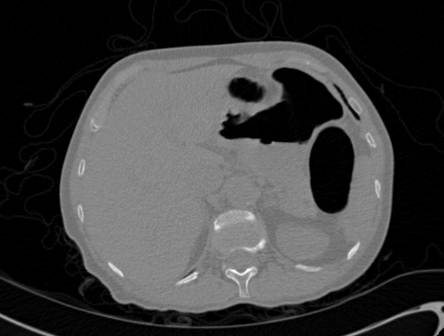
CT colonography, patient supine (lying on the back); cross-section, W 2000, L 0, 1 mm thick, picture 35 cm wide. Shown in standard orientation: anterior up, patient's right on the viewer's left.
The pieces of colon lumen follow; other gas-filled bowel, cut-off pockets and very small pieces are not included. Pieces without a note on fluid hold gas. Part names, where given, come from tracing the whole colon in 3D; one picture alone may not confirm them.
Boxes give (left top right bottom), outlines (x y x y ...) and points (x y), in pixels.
Level: about 14 cm above the top of the iliac crests. The open lumen of the colon shows in 2 places.
1. Transverse colon, near the midline: (230 78 261 100); 1.4 cm wide.
2. Splenic flexure, on the patient's left: (310 127 353 212); 3.4 cm wide.
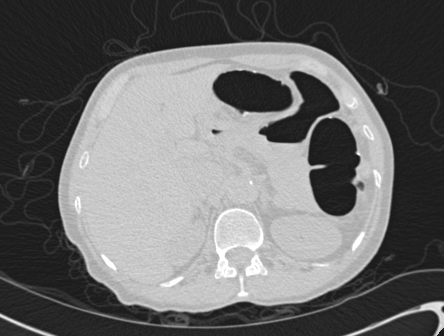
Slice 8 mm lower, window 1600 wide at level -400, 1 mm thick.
Colon lumen: 2 pieces.
1. Transverse colon, near the midline: (213 71 291 111); 3.0 cm wide.
2. Splenic flexure, on the patient's left: (309 118 359 215); 3.4 cm wide.
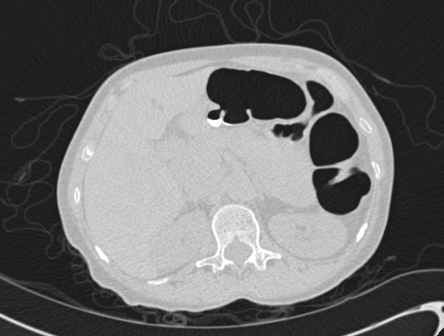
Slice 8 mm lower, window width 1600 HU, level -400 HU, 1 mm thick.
Colon lumen: 3 pieces.
1. Transverse colon, near the midline: (207 68 305 125); 3.4 cm wide; under 5% fluid, tagged (1000 HU), up to 6 mm deep, fluid at (207 118 226 125).
2. Splenic flexure, on the patient's left: (310 113 357 165); 3.5 cm wide.
3. Descending colon running into the splenic flexure, on the patient's left: (313 168 369 213); 2.4 cm wide.